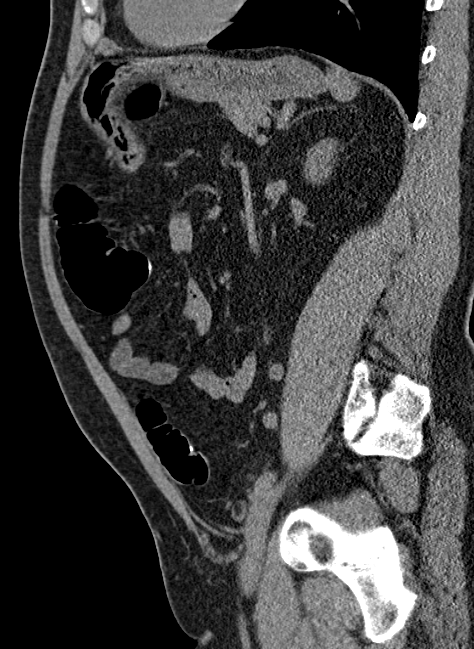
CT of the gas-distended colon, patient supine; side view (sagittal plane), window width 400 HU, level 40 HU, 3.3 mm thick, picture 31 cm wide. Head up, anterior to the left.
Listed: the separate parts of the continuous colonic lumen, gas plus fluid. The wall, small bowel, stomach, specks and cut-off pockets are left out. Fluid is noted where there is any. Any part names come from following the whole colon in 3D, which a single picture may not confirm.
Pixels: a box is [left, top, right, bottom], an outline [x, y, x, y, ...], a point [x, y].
The plane lies 5 cm left of the midline. 5 separate pieces of colon lumen.
| Part | Place | Width |
| --- | --- | --- |
| colonic loop | [57, 192, 91, 223] | 1.7 cm |
| colonic loop | outline [90, 225, 101, 228, 102, 236, 111, 241, 111, 245, 103, 249, 104, 258, 122, 249, 127, 255, 140, 255, 146, 263, 144, 279, 130, 290, 118, 309, 109, 313, 85, 303, 71, 285, 62, 262, 59, 232, 65, 227] | 3.4 cm |
| colonic loop | [130, 88, 157, 113] | 1.4 cm |
| colonic loop | [138, 400, 164, 427] | 1.3 cm |
| colonic loop | outline [166, 425, 169, 428, 162, 433, 161, 437, 167, 438, 175, 430, 177, 431, 176, 437, 183, 438, 186, 442, 187, 451, 183, 456, 185, 458, 198, 458, 202, 462, 205, 469, 205, 475, 202, 480, 198, 480, 199, 468, 186, 481, 183, 481, 174, 477, 167, 465, 162, 461, 161, 456, 155, 449, 154, 442, 148, 434] | 1.7 cm |